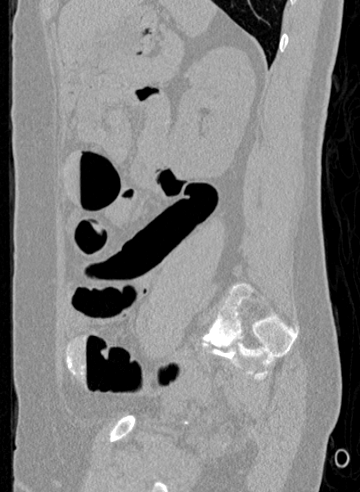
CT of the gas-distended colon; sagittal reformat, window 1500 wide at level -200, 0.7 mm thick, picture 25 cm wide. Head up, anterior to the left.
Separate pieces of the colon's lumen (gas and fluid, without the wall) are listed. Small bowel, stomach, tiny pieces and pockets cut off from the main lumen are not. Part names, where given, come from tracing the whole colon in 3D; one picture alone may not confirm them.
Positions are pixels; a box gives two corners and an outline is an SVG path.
The fluid lies against the front wall of the bowel, so the patient is prone.
The plane lies 6 cm left of the midline. The open lumen of the colon shows in 3 places.
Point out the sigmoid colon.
Sigmoid colon near the descending colon, x1=62 y1=334 x2=140 y2=391, 2.6 cm wide, 30% of it is fluid, about 170 HU, up to 20 mm deep, fluid at x1=62 y1=334 x2=89 y2=386; x1=159 y1=364 x2=177 y2=384, 0.8 cm wide, gas only.
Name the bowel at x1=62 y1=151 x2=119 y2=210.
Transverse colon, 3.7 cm wide, 30% of it is fluid, untagged (60 HU), up to 15 mm deep, fluid at x1=62 y1=154 x2=82 y2=207.